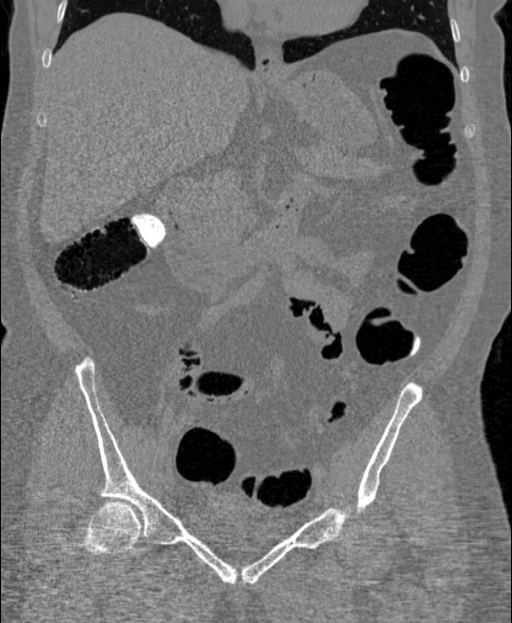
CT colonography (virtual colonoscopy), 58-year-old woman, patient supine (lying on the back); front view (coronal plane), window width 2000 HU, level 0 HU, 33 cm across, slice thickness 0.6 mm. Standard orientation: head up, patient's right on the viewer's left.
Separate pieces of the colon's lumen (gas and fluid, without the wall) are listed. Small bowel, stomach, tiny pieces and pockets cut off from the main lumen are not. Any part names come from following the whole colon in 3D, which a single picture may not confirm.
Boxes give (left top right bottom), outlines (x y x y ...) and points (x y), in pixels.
Colon lumen: 8 pieces.
1. Loop of colon, on the patient's right: outline (141 213 168 220 163 223 165 236 156 246 145 246 144 257 128 263 116 278 103 280 102 284 89 289 85 284 78 286 59 279 56 262 64 250 66 252 75 243 81 247 82 238 98 228 101 233 107 233 105 226 109 227 113 221 127 218 128 229 131 218); 3.0 cm wide; about 20% fluid, tagged bright, near 1110 HU, fluid at (131 213 168 247).
2. Loop of colon, on the patient's right: (176 428 234 484); 3.2 cm wide; filled with gas.
3. Loop of colon, near the midline: (243 477 254 496); 0.7 cm wide; gas-filled, no fluid.
4. Loop of colon, near the midline: (258 470 310 506); 1.8 cm wide; no fluid.
5. Loop of colon, on the patient's left: (356 321 412 364); 2.4 cm wide; gas, with bright residue at its wall.
6. Loop of colon, on the patient's left: (366 308 389 319); 0.5 cm wide; gas-filled, no fluid.
7. Loop of colon, on the patient's left: outline (413 54 445 65 452 76 453 103 444 113 449 118 446 125 438 132 448 133 447 143 454 146 453 167 438 183 421 182 417 177 414 165 426 158 425 151 405 140 401 132 405 126 393 120 393 111 387 108 384 99 387 90 380 85 383 79 394 78 401 60); 4.0 cm wide; filled with gas.
8. Loop of colon, on the patient's left: (398 213 466 290); 3.2 cm wide; gas-filled, no fluid.